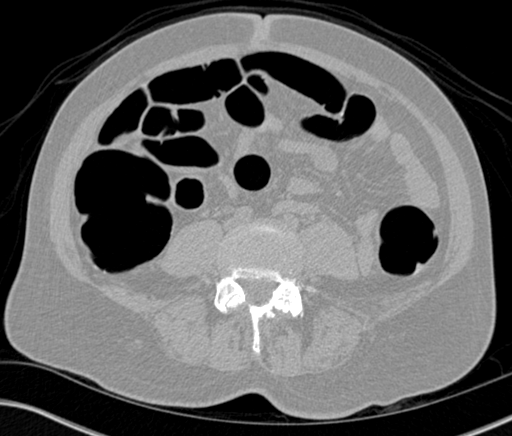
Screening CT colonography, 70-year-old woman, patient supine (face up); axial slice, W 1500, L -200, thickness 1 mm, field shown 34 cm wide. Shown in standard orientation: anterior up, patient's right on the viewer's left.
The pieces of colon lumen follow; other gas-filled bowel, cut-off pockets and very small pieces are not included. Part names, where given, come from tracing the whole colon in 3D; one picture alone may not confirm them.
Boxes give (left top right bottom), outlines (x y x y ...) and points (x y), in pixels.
The slice lies at the top of the iliac crests. 2 separate pieces of colon lumen.
Ascending colon near the cecum, on the patient's right, at (75 150 171 271): 4.8 cm wide, filled with gas. Descending colon near the sigmoid colon, on the patient's left, at (379 206 437 274): 3.3 cm wide, gas-filled, no fluid.
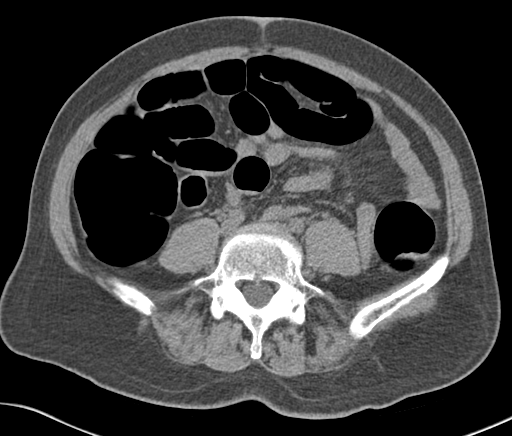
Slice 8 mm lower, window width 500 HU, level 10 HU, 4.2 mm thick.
Colon lumen: 3 pieces.
Ascending colon near the cecum, on the patient's right, at (75 151 176 264): 4.8 cm wide, filled with gas. Cecum, on the patient's right, at outline (121 117 135 119 141 124 149 137 169 143 171 145 169 156 165 157 154 147 150 147 148 152 145 153 118 151 98 145 96 141 102 130 112 121): 2.2 cm wide, no fluid. Sigmoid-descending junction, on the patient's left, at (375 203 433 257): 3.1 cm wide, gas only.
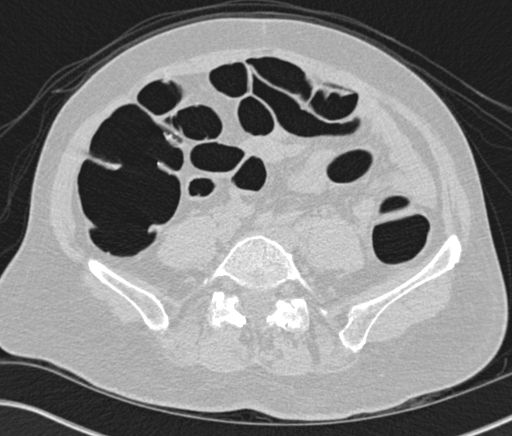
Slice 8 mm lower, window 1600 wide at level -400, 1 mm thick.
4 separate pieces of colon lumen.
Stretch from the ascending colon to the cecum, on the patient's right, at (78 105 182 255): 4.5 cm wide, gas only. Sigmoid colon, on the patient's left, at (328 150 370 181): 1.8 cm wide, gas-filled, no fluid. Sigmoid-descending junction, on the patient's left, at (373 215 428 262): 2.7 cm wide, gas only. Sigmoid-descending junction, on the patient's left, at (381 197 407 211): 0.8 cm wide, gas-filled, no fluid.